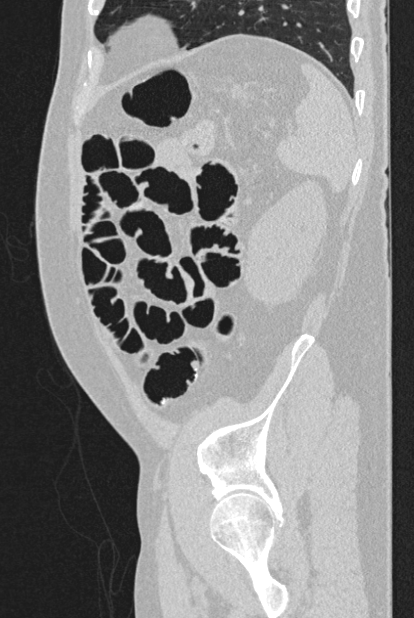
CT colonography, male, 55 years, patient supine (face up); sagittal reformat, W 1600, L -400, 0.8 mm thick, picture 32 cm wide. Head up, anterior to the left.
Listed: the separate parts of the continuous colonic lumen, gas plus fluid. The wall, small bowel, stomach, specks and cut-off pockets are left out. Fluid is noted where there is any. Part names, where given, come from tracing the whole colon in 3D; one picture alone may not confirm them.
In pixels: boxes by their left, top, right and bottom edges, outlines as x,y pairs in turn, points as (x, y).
The plane lies 10 cm left of the midline. Colon lumen: 2 pieces.
1. Transverse colon near the left colic (splenic) flexure: (l=122, t=71, r=190, b=126); 3.4 cm wide.
2. Junction of the sigmoid and descending colon: outline (180,348,189,349,195,356,189,362,194,371,193,378,192,380,185,380,186,388,181,394,174,397,162,396,159,403,155,402,144,389,148,372,151,369,158,370,160,368,160,365,156,363,162,354,179,354); 2.5 cm wide; gas-filled; some tagged residue lies along the wall.